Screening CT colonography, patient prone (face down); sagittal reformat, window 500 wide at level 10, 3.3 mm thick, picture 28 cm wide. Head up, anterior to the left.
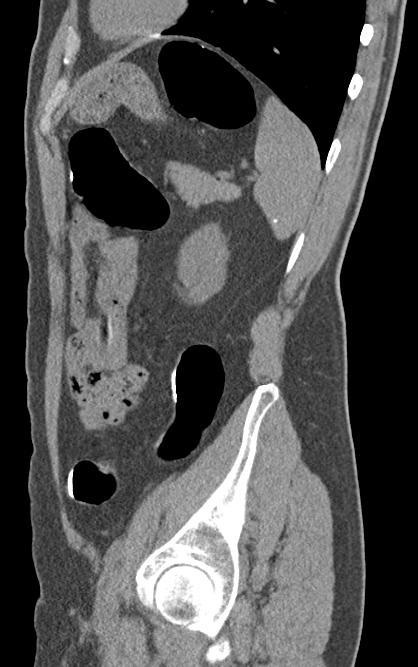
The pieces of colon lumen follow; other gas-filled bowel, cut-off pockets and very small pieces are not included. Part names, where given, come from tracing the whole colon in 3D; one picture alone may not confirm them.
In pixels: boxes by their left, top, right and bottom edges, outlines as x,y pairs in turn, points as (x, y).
The plane lies 7 cm left of the midline. 4 separate pieces of colon lumen.
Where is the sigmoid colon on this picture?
(l=69, t=462, r=113, b=502), 2.1 cm wide, fluid fills about 10%, tagged bright, near 810 HU, up to 4 mm deep, fluid at (l=69, t=470, r=74, b=496).
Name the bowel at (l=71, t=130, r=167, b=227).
Transverse colon, 3.7 cm wide, gas only.
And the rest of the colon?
Descending colon running into the splenic flexure, (l=160, t=43, r=253, b=127), 4.2 cm wide, gas-filled, no fluid.
Descending colon near the sigmoid colon, outline (197,346,208,347,217,356,222,372,221,390,208,422,195,428,194,444,180,455,168,456,162,446,179,417,179,400,173,395,172,374,178,370,185,352), 3.2 cm wide, under 5% fluid, contrast-tagged, about 710 HU, up to 4 mm deep, fluid at (l=172, t=373, r=177, b=399).